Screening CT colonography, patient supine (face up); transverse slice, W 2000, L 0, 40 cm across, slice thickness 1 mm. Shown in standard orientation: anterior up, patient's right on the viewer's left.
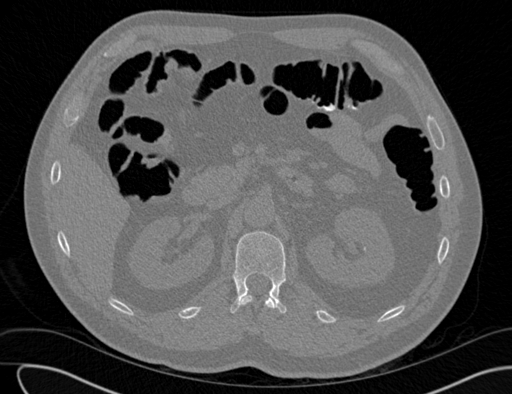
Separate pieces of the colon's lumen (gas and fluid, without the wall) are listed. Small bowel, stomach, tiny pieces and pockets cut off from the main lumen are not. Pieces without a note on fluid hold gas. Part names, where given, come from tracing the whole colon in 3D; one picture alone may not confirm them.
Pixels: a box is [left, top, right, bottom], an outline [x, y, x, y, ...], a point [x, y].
The slice lies about 11 cm above the top of the iliac crests. Colon lumen: 6 pieces.
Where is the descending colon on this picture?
On the patient's left, outline [395, 126, 418, 129, 418, 136, 427, 140, 428, 146, 422, 150, 431, 153, 430, 183, 434, 190, 430, 197, 436, 199, 436, 203, 428, 209, 420, 210, 416, 207, 417, 202, 411, 196, 413, 190, 407, 186, 408, 180, 399, 175, 396, 164, 389, 158, 384, 146, 385, 136], 2.8 cm wide.
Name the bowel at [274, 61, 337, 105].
Transverse colon, 2.5 cm wide, gas, with bright residue at its wall.
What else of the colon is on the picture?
Ascending colon, on the patient's right, outline [117, 144, 121, 144, 129, 152, 119, 166, 117, 172, 113, 174, 109, 161, 109, 152, 110, 149], 1.4 cm wide.
Ascending colon near the right colic (hepatic) flexure, on the patient's right, outline [135, 152, 141, 155, 139, 163, 145, 165, 146, 169, 149, 170, 160, 163, 166, 165, 165, 161, 169, 161, 177, 167, 176, 176, 171, 168, 166, 166, 168, 176, 171, 179, 169, 177, 167, 179, 169, 192, 152, 194, 143, 200, 137, 193, 123, 194, 120, 191, 117, 177, 129, 166], 2.3 cm wide.
Transverse colon, on the patient's left, [338, 63, 347, 108], 0.4 cm wide.
Transverse colon, on the patient's left, outline [355, 63, 359, 63, 369, 78, 371, 85, 375, 80, 380, 84, 380, 93, 375, 97, 360, 101, 358, 99, 354, 100, 349, 95, 348, 86, 356, 69, 354, 64], 1.8 cm wide.